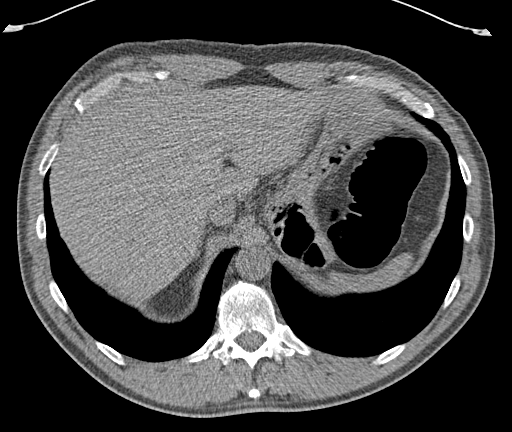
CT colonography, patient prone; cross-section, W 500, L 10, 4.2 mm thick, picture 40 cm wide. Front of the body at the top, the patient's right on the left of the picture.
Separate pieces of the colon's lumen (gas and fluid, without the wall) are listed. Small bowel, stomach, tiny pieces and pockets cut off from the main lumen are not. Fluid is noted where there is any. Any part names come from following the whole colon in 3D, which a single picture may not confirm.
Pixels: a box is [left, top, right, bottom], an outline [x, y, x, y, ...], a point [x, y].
Level: about 15 cm above the iliac crests. The open lumen of the colon shows in one place.
Splenic flexure running into the transverse colon, on the patient's left, at outline [389, 139, 418, 143, 425, 156, 424, 168, 405, 201, 397, 238, 387, 253, 372, 265, 353, 265, 336, 247, 347, 236, 349, 216, 365, 215, 351, 208, 358, 201, 350, 183, 369, 158, 368, 153]: 4.4 cm wide.
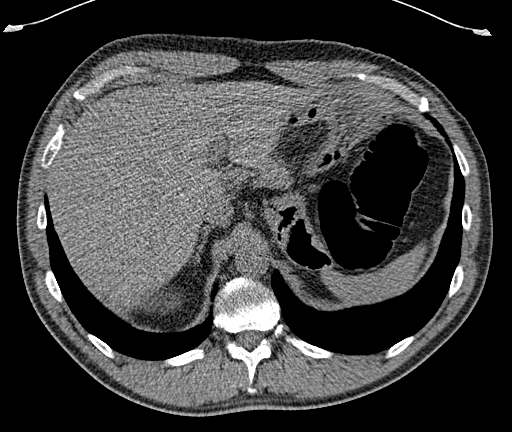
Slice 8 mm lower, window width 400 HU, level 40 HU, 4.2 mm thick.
Colon lumen: 3 pieces.
Descending colon running into the splenic flexure, on the patient's left, at outline [330, 185, 340, 186, 345, 191, 351, 207, 351, 219, 357, 231, 390, 242, 378, 262, 370, 266, 350, 267, 335, 258, 323, 231, 321, 216, 322, 194]: 2.9 cm wide. Splenic flexure running into the transverse colon, on the patient's left, at outline [395, 127, 405, 129, 426, 158, 421, 176, 407, 191, 408, 200, 399, 216, 399, 225, 363, 213, 352, 188, 352, 177, 362, 162, 367, 161, 366, 153, 376, 153, 370, 145, 377, 144, 382, 133]: 4.2 cm wide. Splenic flexure, on the patient's left, at [367, 222, 398, 237]: 0.7 cm wide.
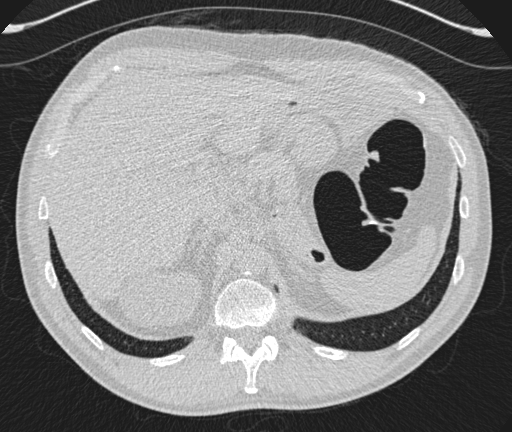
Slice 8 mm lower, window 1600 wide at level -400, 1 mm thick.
Colon lumen: 2 pieces.
Descending colon near the splenic flexure, on the patient's left, at outline [336, 171, 346, 175, 354, 186, 360, 201, 358, 207, 366, 216, 360, 224, 363, 227, 375, 225, 380, 233, 390, 238, 387, 247, 359, 270, 337, 263, 318, 223, 314, 205, 316, 186, 322, 176]: 3.5 cm wide. Splenic flexure running into the transverse colon, on the patient's left, at [359, 120, 424, 222]: 3.5 cm wide.